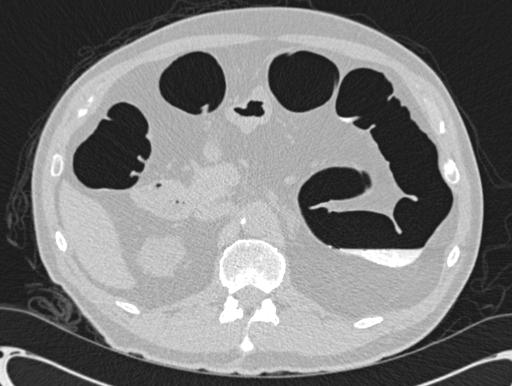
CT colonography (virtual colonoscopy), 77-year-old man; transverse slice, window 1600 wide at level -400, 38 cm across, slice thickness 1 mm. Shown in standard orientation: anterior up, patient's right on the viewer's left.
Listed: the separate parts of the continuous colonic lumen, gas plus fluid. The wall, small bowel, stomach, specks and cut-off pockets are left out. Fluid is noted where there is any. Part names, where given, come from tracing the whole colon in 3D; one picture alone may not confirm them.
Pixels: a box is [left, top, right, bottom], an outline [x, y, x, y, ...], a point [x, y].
Position: supine, as the fluid layers on the posterior side.
Height: about 13 cm above the top of the iliac crests. 4 separate pieces of colon lumen.
1. Colon, on the patient's right: [73, 103, 150, 188]; 4.1 cm wide.
2. Colon, on the patient's right: [160, 52, 224, 113]; 3.9 cm wide.
3. Colon, on the patient's left: [269, 51, 338, 111]; 4.2 cm wide.
4. Colon, on the patient's left: outline [362, 68, 383, 75, 392, 88, 386, 100, 398, 100, 434, 145, 437, 169, 452, 196, 449, 210, 420, 254, 402, 266, 376, 263, 348, 247, 324, 242, 310, 228, 299, 202, 302, 186, 318, 172, 329, 168, 352, 169, 361, 175, 363, 172, 369, 185, 362, 192, 330, 198, 308, 208, 324, 208, 328, 213, 381, 214, 400, 235, 403, 231, 394, 217, 397, 203, 402, 198, 414, 202, 419, 199, 398, 185, 390, 161, 371, 133, 376, 124, 362, 128, 354, 123, 359, 115, 337, 113, 336, 101, 343, 79]; 3.5 cm wide; about 5% fluid, tagged (400 HU), up to 16 mm deep, fluid at [349, 247, 422, 267].
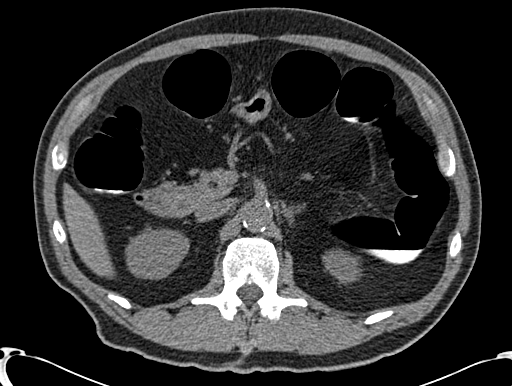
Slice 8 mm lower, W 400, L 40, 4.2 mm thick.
6 separate pieces of colon lumen.
1. Colon, on the patient's right: [76, 119, 141, 193]; 3.7 cm wide; under 5% fluid, up to 4 mm deep, fluid at [101, 188, 125, 193].
2. Colon, on the patient's right: [120, 109, 137, 123]; 0.9 cm wide.
3. Colon, on the patient's right: [164, 51, 229, 116]; 3.5 cm wide.
4. Colon, on the patient's left: [273, 52, 338, 115]; 4.4 cm wide.
5. Colon, on the patient's left: [337, 69, 391, 115]; 3.1 cm wide.
6. Colon, on the patient's left: outline [395, 127, 427, 149, 446, 187, 444, 204, 421, 250, 405, 262, 390, 261, 367, 250, 369, 246, 349, 229, 359, 221, 388, 222, 395, 234, 402, 236, 396, 221, 399, 205, 404, 198, 414, 200, 420, 194, 408, 192, 397, 180, 397, 156, 390, 147]; 2.9 cm wide; fluid fills about 10%, contrast-tagged, about 360 HU, up to 12 mm deep, fluid at [366, 247, 421, 262].
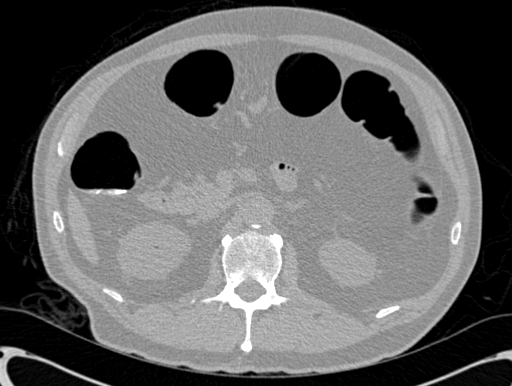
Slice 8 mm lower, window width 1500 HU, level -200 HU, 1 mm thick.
5 separate pieces of colon lumen.
1. Colon, on the patient's right: [71, 132, 139, 193]; 4.3 cm wide; about 5% fluid, tagged bright, near 310 HU, up to 4 mm deep, fluid at [87, 188, 127, 193].
2. Colon, on the patient's right: [165, 50, 232, 116]; 4.1 cm wide.
3. Colon, on the patient's left: [276, 53, 340, 116]; 4.4 cm wide.
4. Colon, on the patient's left: outline [360, 71, 374, 73, 388, 81, 387, 91, 396, 94, 404, 115, 412, 125, 417, 139, 415, 148, 407, 151, 397, 149, 391, 135, 377, 137, 364, 126, 364, 118, 355, 121, 345, 112, 342, 106, 345, 83, 352, 74]; 3.4 cm wide.
5. Colon, on the patient's left: [416, 198, 436, 212]; 1.1 cm wide.